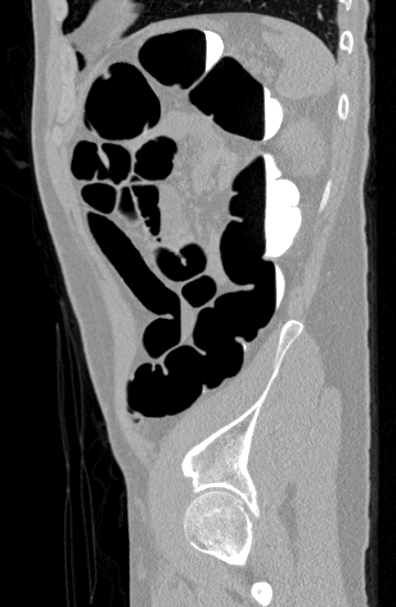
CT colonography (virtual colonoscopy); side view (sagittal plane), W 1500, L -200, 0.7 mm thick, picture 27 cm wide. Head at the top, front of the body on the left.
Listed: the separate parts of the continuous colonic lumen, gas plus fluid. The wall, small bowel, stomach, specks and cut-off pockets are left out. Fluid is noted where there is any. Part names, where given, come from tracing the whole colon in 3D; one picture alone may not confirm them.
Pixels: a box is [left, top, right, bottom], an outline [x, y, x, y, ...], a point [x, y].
Position: supine (lying on the back), as the fluid layers on the posterior side.
The plane lies 9 cm left of the midline. The open lumen of the colon shows in 4 places.
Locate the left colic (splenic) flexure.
[139, 30, 223, 88], 3.5 cm wide, 15% of it is fluid, contrast-tagged, about 1570 HU, up to 15 mm deep, fluid at [202, 30, 223, 69].
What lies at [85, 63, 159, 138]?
Transverse colon, 4.1 cm wide.
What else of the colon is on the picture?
Descending colon near the sigmoid colon, outline [265, 155, 279, 172, 276, 179, 290, 181, 298, 191, 300, 222, 290, 245, 261, 259, 282, 274, 279, 305, 252, 339, 233, 338, 242, 350, 235, 375, 213, 388, 203, 383, 194, 401, 175, 414, 146, 416, 128, 402, 138, 368, 150, 364, 153, 372, 159, 365, 167, 376, 165, 359, 181, 346, 205, 355, 193, 336, 199, 313, 213, 308, 221, 295, 256, 285, 230, 279, 220, 244, 228, 224, 244, 220, 230, 210, 239, 193, 235, 178], 3.8 cm wide, fluid fills about 20%, tagged (1030 HU), up to 27 mm deep, fluid at [261, 155, 300, 258] and [274, 265, 283, 308].
Descending colon, outline [226, 57, 235, 60, 266, 87, 281, 107, 279, 127, 265, 140, 254, 140, 224, 129, 215, 122, 212, 112, 207, 115, 191, 102, 190, 92], 3.8 cm wide, fluid fills about 15%, contrast-tagged, about 1300 HU, up to 14 mm deep, fluid at [262, 87, 282, 140].